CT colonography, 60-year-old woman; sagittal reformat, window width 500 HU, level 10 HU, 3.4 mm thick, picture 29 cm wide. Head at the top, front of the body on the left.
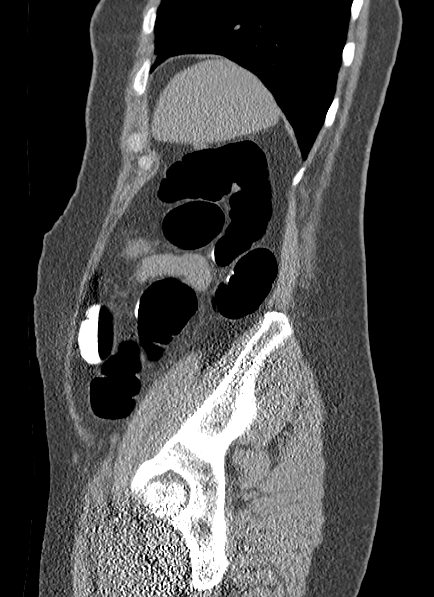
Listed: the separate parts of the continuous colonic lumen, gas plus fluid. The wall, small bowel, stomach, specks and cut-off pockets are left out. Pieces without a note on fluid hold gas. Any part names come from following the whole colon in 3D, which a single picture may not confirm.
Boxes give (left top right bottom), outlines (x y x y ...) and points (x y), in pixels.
The fluid lies against the anterior wall of the bowel, so the patient is prone.
The plane lies 8 cm left of the midline. Colon lumen: 6 pieces.
1. Transverse colon: (79 309 110 359); 2.1 cm wide; fluid fills about 65%, contrast-tagged, about 1200 HU, up to 15 mm deep, fluid at (79 309 101 359).
2. Sigmoid colon near the descending colon: (91 345 138 417); 2.5 cm wide.
3. Transverse colon: (139 280 195 342); 3.3 cm wide; gas-filled; some tagged residue lies along the wall.
4. Descending colon running into the left colic (splenic) flexure: outline (246 141 252 142 265 160 262 171 266 175 261 181 267 185 268 213 257 238 229 262 220 264 216 247 234 221 231 198 249 186 233 179 229 190 216 200 200 195 167 200 161 196 161 185 164 180 173 184 167 172 176 163 183 167 186 155); 3.1 cm wide.
5. Transverse colon: (164 202 223 247); 2.9 cm wide.
6. Descending colon: outline (257 249 268 250 274 259 275 272 269 289 255 309 237 317 226 316 220 309 217 291 221 285 230 285 230 279 236 276 237 263); 2.5 cm wide.